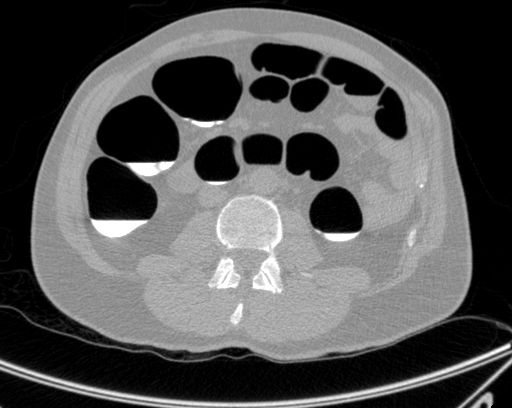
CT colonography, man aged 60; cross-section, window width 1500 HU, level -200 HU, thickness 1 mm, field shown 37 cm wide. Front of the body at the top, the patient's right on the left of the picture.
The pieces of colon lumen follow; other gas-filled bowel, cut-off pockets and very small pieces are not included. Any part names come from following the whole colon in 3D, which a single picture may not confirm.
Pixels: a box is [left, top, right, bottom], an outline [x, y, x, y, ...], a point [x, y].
Position: supine, as the fluid layers on the back side.
Level: about 5 cm above the top of the iliac crests. 7 separate pieces of colon lumen.
1. Loop of colon, on the patient's right: [87, 157, 156, 237]; 4.3 cm wide; about 20% fluid, contrast-tagged, about 1000 HU, up to 16 mm deep, fluid at [92, 215, 147, 237].
2. Loop of colon, on the patient's right: [97, 96, 178, 175]; 4.7 cm wide; 10% of it is fluid, tagged (1040 HU), up to 11 mm deep, fluid at [127, 160, 173, 175].
3. Loop of colon, on the patient's right: [153, 57, 241, 126]; 4.8 cm wide; about 5% fluid, tagged (780 HU), up to 7 mm deep, fluid at [184, 117, 224, 126].
4. Loop of colon, near the midline: [195, 137, 238, 184]; 2.8 cm wide; about 5% fluid, contrast-tagged, about 550 HU, up to 4 mm deep, fluid at [207, 180, 226, 184].
5. Loop of colon, near the midline: [243, 135, 281, 163]; 2.1 cm wide; filled with gas.
6. Loop of colon, on the patient's left: [287, 133, 337, 180]; 2.6 cm wide; filled with gas.
7. Loop of colon, on the patient's left: [310, 188, 361, 240]; 3.3 cm wide; about 15% fluid, tagged bright, near 830 HU, up to 9 mm deep, fluid at [318, 228, 358, 240].